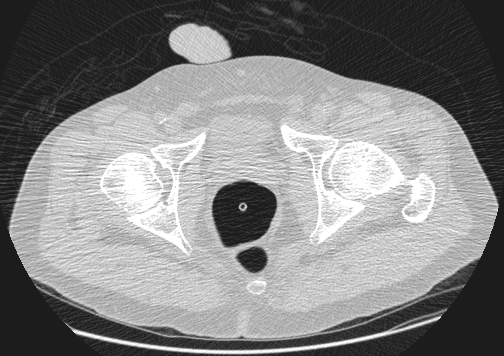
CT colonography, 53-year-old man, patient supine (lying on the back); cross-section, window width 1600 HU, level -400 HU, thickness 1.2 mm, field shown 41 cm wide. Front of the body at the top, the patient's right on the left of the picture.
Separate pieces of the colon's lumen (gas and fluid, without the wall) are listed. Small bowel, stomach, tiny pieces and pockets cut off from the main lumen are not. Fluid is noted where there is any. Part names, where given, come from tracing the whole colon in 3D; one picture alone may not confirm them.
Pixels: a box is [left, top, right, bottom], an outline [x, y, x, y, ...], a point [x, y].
The slice lies about 16 cm below the iliac crests. Colon lumen: 2 pieces.
1. Rectum, near the midline: [213, 182, 275, 245]; 4.5 cm wide.
2. Colonic loop, near the midline: [237, 248, 266, 271]; 1.7 cm wide.